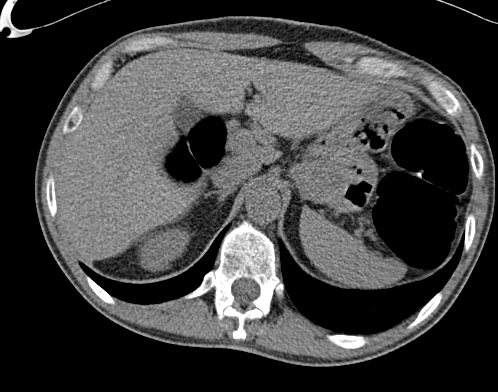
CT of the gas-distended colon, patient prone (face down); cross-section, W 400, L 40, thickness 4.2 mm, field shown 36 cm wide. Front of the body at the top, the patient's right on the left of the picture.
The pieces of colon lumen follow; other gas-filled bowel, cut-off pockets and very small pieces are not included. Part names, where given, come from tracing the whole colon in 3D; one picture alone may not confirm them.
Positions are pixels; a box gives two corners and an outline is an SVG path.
Height: about 14 cm above the iliac crests. The open lumen of the colon shows in 4 places.
| Part | Side | Place | Width | Content |
| --- | --- | --- | --- | --- |
| transverse colon running into the hepatic flexure | on the patient's right | outline M183 152L191 158L195 166L191 170V173L187 172L185 175H182L176 166L178 165L176 161L182 157L180 156Z | 1.1 cm | filled with gas |
| transverse colon near the hepatic flexure | on the patient's right | x1=190 y1=123 x2=222 y2=163 | 2.2 cm | gas-filled, no fluid |
| descending colon running into the left colic (splenic) flexure | on the patient's left | x1=374 y1=175 x2=455 y2=266 | 5.2 cm | filled with gas |
| left colic (splenic) flexure | on the patient's left | x1=392 y1=121 x2=466 y2=192 | 3.3 cm | gas only |